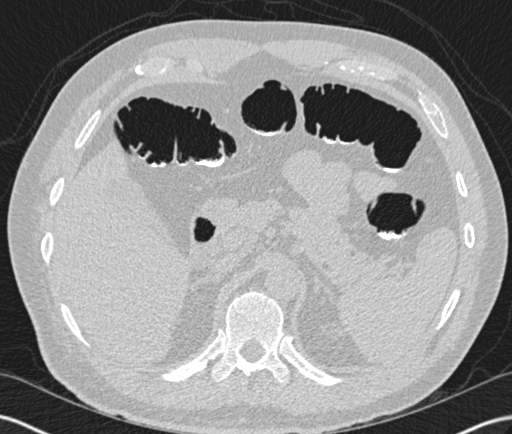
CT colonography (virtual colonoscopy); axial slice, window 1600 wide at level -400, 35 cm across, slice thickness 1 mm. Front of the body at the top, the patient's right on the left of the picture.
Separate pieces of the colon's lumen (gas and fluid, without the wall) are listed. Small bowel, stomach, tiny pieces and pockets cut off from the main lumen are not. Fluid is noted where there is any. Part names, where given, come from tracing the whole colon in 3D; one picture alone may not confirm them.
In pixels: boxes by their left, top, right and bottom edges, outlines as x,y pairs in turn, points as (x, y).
Patient supine (face up): fluid settles along the posterior wall.
Level: about 17 cm above the top of the iliac crests. Colon lumen: 4 pieces.
| Part | Side | Place | Width | Content |
| --- | --- | --- | --- | --- |
| transverse colon | on the patient's right | outline (141,97,155,98,184,110,191,107,192,113,197,108,198,120,204,110,210,117,209,124,232,138,234,151,227,154,220,138,217,155,225,159,219,165,198,164,191,155,180,162,182,152,178,152,175,136,171,159,163,166,152,166,147,161,152,151,148,149,141,155,138,152,143,145,141,141,135,147,129,143,125,149,115,128,116,122,124,130,119,111,124,107,130,111,129,103) | 3.2 cm | 5% of it is fluid, tagged (810 HU), up to 8 mm deep, fluid at (l=196, t=156, r=225, b=166) and (l=151, t=161, r=165, b=166) |
| transverse colon | near the midline | (l=242, t=80, r=295, b=135) | 2.9 cm | fluid fills about 5%, tagged bright, near 400 HU, up to 6 mm deep, fluid at (l=253, t=128, r=277, b=135) |
| transverse colon near the left colic (splenic) flexure | on the patient's left | outline (325,84,333,90,335,85,343,86,347,94,350,89,365,93,415,121,420,136,403,165,381,164,373,140,367,144,358,138,345,141,338,133,334,139,324,134,320,137,321,125,317,121,315,133,306,129,301,99,310,87,316,92,319,87,323,95) | 3.2 cm | gas, with bright residue at its wall |
| descending colon | on the patient's left | outline (389,193,409,195,411,197,409,204,415,215,418,200,422,203,423,209,415,223,401,229,401,236,384,238,379,234,378,227,370,222,368,216,378,203,379,197,382,194) | 2.5 cm | about 10% fluid, tagged (740 HU), up to 6 mm deep, fluid at (l=379, t=230, r=402, b=238) |
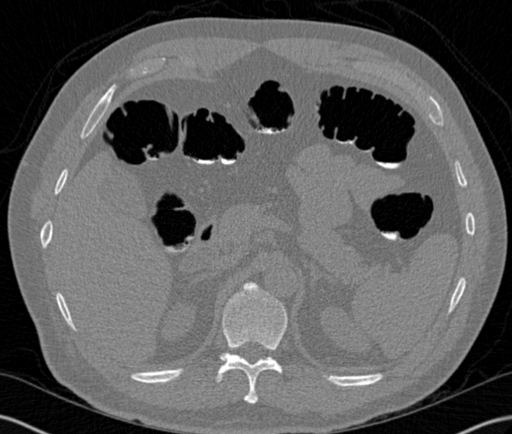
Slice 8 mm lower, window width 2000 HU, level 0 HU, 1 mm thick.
6 separate pieces of colon lumen.
| Part | Side | Place | Width | Content |
| --- | --- | --- | --- | --- |
| transverse colon | on the patient's right | (l=104, t=101, r=177, b=163) | 2.9 cm | gas |
| right colic (hepatic) flexure | on the patient's right | outline (165,195,174,195,180,200,182,205,173,207,174,211,188,211,194,219,192,232,174,245,174,252,167,250,167,245,159,234,153,219,159,209,158,203) | 2.2 cm | 5% of it is fluid, tagged bright, near 310 HU, up to 6 mm deep, fluid at (l=166, t=245, r=175, b=252) |
| transverse colon | on the patient's right | (l=183, t=109, r=243, b=163) | 2.8 cm | about 10% fluid, contrast-tagged, about 760 HU, up to 6 mm deep, fluid at (l=196, t=155, r=234, b=163) |
| transverse colon | near the midline | outline (267,81,278,83,276,89,281,93,287,94,293,110,293,113,289,113,286,117,285,121,287,124,285,127,283,126,282,130,272,133,259,131,263,125,257,113,249,104,261,85) | 2.3 cm | 5% of it is fluid, contrast-tagged, about 430 HU, up to 6 mm deep, fluid at (l=259, t=126, r=279, b=133) |
| transverse colon near the left colic (splenic) flexure | on the patient's left | outline (335,86,343,89,342,100,347,89,354,87,356,92,360,89,371,92,371,100,380,95,397,104,401,108,396,114,398,117,404,111,410,115,413,132,405,144,403,159,378,160,373,156,373,145,365,149,357,146,357,135,345,140,337,138,337,126,333,128,332,138,323,133,325,126,319,125,321,95,326,91,329,97,330,89) | 3.1 cm | gas-filled; some tagged residue lies along the wall |
| descending colon | on the patient's left | (l=371, t=193, r=432, b=239) | 2.7 cm | about 5% fluid, contrast-tagged, about 800 HU, up to 7 mm deep, fluid at (l=382, t=230, r=397, b=239) |
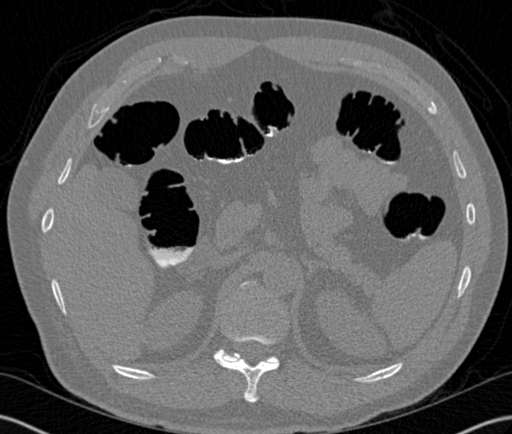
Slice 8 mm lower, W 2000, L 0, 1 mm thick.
Colon lumen: 6 pieces.
| Part | Side | Place | Width | Content |
| --- | --- | --- | --- | --- |
| transverse colon | on the patient's right | (l=94, t=102, r=178, b=164) | 3.2 cm | gas |
| right colic (hepatic) flexure | on the patient's right | (l=140, t=169, r=198, b=267) | 2.8 cm | fluid fills about 20%, tagged (490 HU), up to 16 mm deep, fluid at (l=152, t=245, r=194, b=267) |
| transverse colon | near the midline | outline (211,110,217,110,221,118,226,112,236,126,239,118,251,124,263,138,260,148,248,152,243,138,239,136,243,158,240,161,222,163,206,158,206,151,202,155,197,154,197,157,202,157,198,158,189,153,184,141,188,125,195,120,207,120) | 2.7 cm | about 5% fluid, contrast-tagged, about 690 HU, up to 6 mm deep, fluid at (l=210, t=155, r=243, b=163) |
| transverse colon | near the midline | (l=254, t=82, r=293, b=129) | 2.3 cm | gas |
| transverse colon near the left colic (splenic) flexure | on the patient's left | (l=337, t=91, r=399, b=159) | 2.5 cm | gas |
| descending colon | on the patient's left | (l=384, t=193, r=444, b=237) | 2.5 cm | gas-filled; some tagged residue lies along the wall |